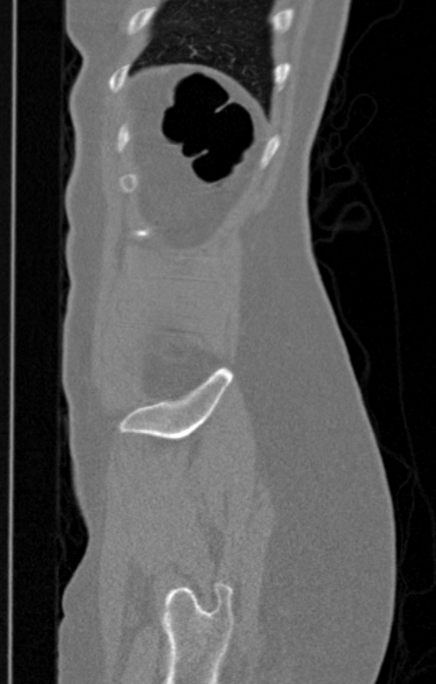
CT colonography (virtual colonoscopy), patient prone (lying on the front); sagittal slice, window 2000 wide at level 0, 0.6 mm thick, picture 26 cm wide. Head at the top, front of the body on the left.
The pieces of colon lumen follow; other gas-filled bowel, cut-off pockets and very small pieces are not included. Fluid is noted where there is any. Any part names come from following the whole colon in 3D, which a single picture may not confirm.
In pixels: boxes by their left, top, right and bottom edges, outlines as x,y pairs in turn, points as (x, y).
The plane lies 12 cm left of the midline. One piece of colon lumen.
1. Descending colon running into the left colic (splenic) flexure: outline (194,74,212,79,227,94,214,113,236,104,248,113,251,122,249,145,228,174,214,181,201,178,193,167,197,158,209,152,207,148,185,155,184,143,171,140,163,131,165,112,175,104,177,86); 2.7 cm wide.